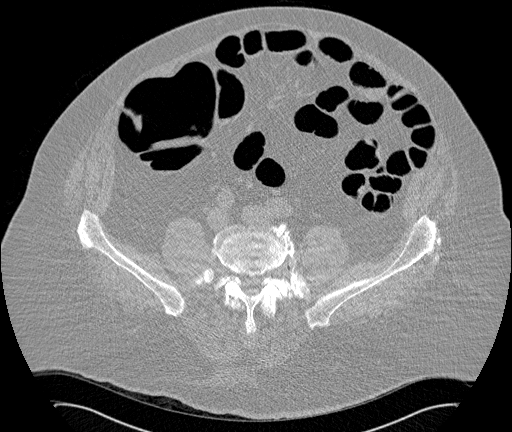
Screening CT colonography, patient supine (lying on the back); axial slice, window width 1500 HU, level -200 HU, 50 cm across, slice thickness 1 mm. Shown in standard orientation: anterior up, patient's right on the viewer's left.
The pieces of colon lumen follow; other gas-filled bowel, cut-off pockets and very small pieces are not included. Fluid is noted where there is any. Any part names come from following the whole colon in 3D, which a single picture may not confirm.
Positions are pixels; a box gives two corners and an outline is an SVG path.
Level: about 3 cm below the iliac crests. 3 separate pieces of colon lumen.
1. Colon, on the patient's right: outline M193 62L205 65L214 83V107L207 134L161 139L147 149L133 151L121 139L118 127L123 113L134 130L141 132L142 114L125 106L131 90L147 79L171 78Z; 5.8 cm wide.
2. Colon, on the patient's right: outline M192 145H195L200 149L199 153L177 169H155L151 165L153 161L152 159L145 160L140 156L141 154L153 151L170 148H184Z; 2.1 cm wide.
3. Colon, on the patient's left: x1=345 y1=141 x2=378 y2=169; 2.2 cm wide.